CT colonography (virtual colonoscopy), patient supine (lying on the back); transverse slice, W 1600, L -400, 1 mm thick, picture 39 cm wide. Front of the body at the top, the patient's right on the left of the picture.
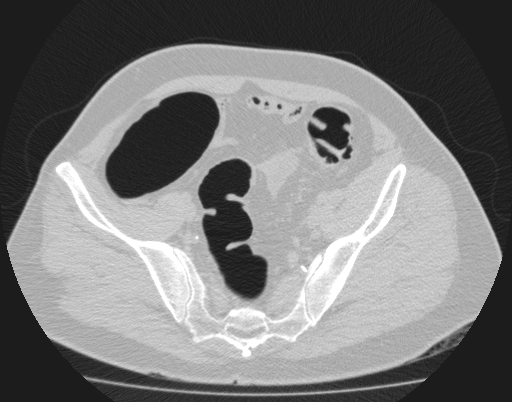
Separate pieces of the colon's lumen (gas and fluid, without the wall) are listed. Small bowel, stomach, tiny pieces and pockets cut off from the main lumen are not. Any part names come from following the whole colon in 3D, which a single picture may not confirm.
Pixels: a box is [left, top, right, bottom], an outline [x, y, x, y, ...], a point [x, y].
Height: about 9 cm below the top of the iliac crests. The open lumen of the colon shows in 4 places.
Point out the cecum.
On the patient's right, outline [183, 93, 206, 95, 215, 104, 218, 121, 206, 147, 167, 184, 136, 196, 121, 196, 108, 180, 110, 156, 133, 124, 163, 100], 5.2 cm wide, no fluid.
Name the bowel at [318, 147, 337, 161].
Sigmoid colon, 0.5 cm wide, filled with gas.
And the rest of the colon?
Sigmoid colon near the rectum, near the midline, outline [231, 160, 239, 160, 249, 168, 248, 187, 242, 195, 228, 192, 224, 199, 240, 204, 251, 230, 247, 238, 230, 241, 224, 249, 246, 245, 253, 256, 265, 262, 263, 286, 251, 297, 226, 282, 203, 225, 205, 215, 215, 216, 217, 210, 204, 207, 200, 186, 211, 169], 3.0 cm wide, no fluid.
Sigmoid colon, on the patient's left, outline [322, 108, 337, 110, 348, 117, 348, 121, 344, 122, 341, 126, 341, 128, 348, 134, 345, 146, 338, 148, 321, 137, 314, 137, 309, 131, 310, 124, 320, 131, 323, 131, 327, 127, 327, 124, 324, 121, 314, 115, 317, 110], 1.5 cm wide, gas-filled, no fluid.